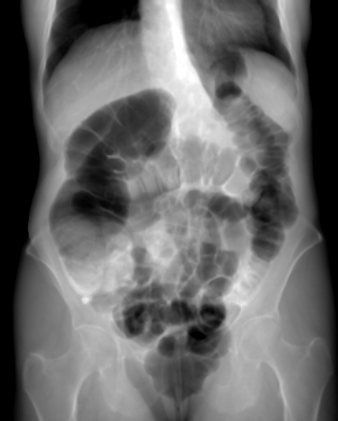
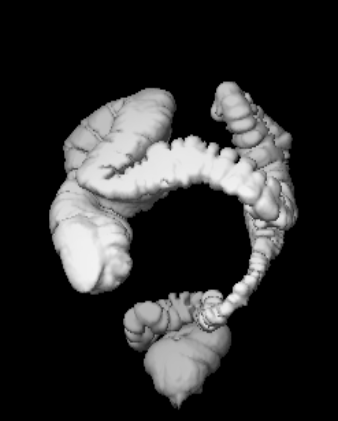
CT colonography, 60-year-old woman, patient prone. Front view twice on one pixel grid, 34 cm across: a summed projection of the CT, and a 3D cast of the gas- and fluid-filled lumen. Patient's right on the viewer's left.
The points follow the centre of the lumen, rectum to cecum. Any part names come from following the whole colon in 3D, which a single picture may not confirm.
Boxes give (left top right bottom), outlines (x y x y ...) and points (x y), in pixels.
Rectum: (180 400) to (193 369) to (205 340) to (195 341).
Upper rectum or lowest sigmoid colon: (195 341) to (178 320) to (148 330).
Sigmoid colon: (148 330) to (138 319) to (158 320) to (192 310) to (213 312) to (215 315) to (223 313) to (248 286) to (257 274).
Sigmoid-descending junction: (257 274) to (267 248) to (264 222) to (260 208).
Descending colon: (260 208) to (270 177) to (276 140) to (247 118) to (239 111).
Splenic flexure: (239 111) to (227 94) to (242 124) to (247 131).
Transverse colon: (247 131) to (263 162) to (279 196) to (276 215) to (256 193) to (225 171) to (188 167) to (152 181) to (118 194) to (104 169) to (134 143) to (149 122).
Right colic (hepatic) flexure: (149 122) to (140 114) to (106 132) to (96 138).
Ascending colon: (96 138) to (92 174) to (92 207) to (79 227).
Cecum-ascending junction: (79 227) to (80 249).
Cecum: (80 249) to (105 260).
The colon measures 152 cm along its middle. Lumen volume: 1,710 mL gas, 200 mL fluid. Most fluid lies in the cecum (80 mL). Widest in the ascending colon, 4.8 cm. The splenic flexure is 12 cm and the hepatic flexure 9 cm above the top of the iliac crests.